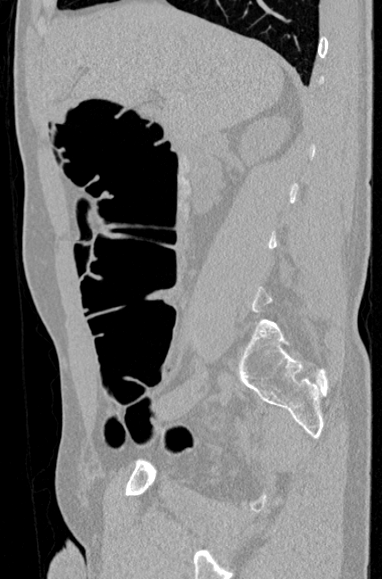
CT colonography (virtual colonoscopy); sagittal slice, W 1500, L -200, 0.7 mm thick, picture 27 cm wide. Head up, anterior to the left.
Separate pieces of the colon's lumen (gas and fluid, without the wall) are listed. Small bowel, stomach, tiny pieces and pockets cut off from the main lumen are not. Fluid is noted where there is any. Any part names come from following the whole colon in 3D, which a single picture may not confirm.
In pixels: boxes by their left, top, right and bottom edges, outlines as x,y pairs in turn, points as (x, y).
Patient supine (face up): fluid settles along the posterior wall.
The plane lies 4 cm right of the midline. Colon lumen: one piece.
1. Stretch from the hepatic flexure to the cecum: outline (93,99,121,106,115,119,132,110,148,121,148,129,160,126,162,137,152,145,169,142,169,150,187,164,192,191,185,278,143,298,172,303,175,312,160,380,148,386,125,374,123,380,143,387,127,403,103,383,95,339,104,333,94,335,88,322,126,305,85,315,89,308,82,303,81,282,86,275,103,279,90,266,98,259,98,235,142,240,112,230,175,233,177,225,175,216,172,227,106,221,98,202,114,195,106,189,96,197,86,191,100,175,79,186,65,173,64,164,71,162,63,156,65,147,55,146,56,124); 5.3 cm wide; 5% of it is fluid, untagged (70 HU), up to 13 mm deep, fluid at (l=175, t=158, r=192, b=285).